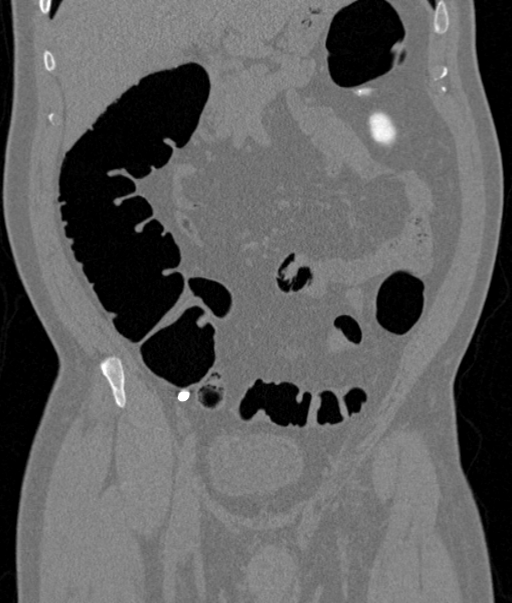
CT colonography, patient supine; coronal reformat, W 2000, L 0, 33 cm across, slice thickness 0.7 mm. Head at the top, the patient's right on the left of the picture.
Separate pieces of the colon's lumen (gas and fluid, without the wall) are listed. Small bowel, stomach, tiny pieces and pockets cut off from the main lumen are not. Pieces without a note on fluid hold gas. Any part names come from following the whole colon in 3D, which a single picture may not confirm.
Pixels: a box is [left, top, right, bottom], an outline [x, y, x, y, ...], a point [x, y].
Colon lumen: 8 pieces.
Stretch from the hepatic flexure to the cecum-ascending junction, on the patient's right, at outline [186, 64, 202, 67, 209, 83, 188, 140, 179, 147, 163, 137, 170, 156, 160, 167, 150, 164, 142, 177, 124, 167, 105, 173, 134, 185, 112, 200, 115, 206, 136, 196, 150, 206, 151, 215, 134, 231, 141, 233, 155, 219, 160, 236, 169, 233, 179, 254, 176, 266, 160, 272, 179, 273, 181, 292, 132, 341, 115, 326, 118, 314, 104, 307, 76, 259, 74, 239, 66, 236, 61, 169, 66, 153, 128, 89]: 4.6 cm wide. Cecum, on the patient's right, at outline [194, 306, 202, 310, 195, 324, 199, 328, 207, 324, 213, 328, 214, 356, 210, 367, 197, 381, 181, 386, 148, 367, 141, 347, 155, 333, 174, 324]: 3.9 cm wide. Sigmoid colon near the rectum, near the midline, at outline [257, 380, 261, 380, 263, 384, 273, 382, 274, 385, 279, 385, 287, 382, 295, 386, 298, 390, 294, 399, 297, 403, 303, 400, 305, 392, 309, 393, 310, 399, 302, 426, 291, 422, 285, 426, 277, 423, 263, 407, 257, 408, 248, 418, 242, 416, 241, 402]: 2.1 cm wide. Sigmoid colon, on the patient's left, at [318, 391, 341, 423]: 1.3 cm wide. Left colic (splenic) flexure, on the patient's left, at [326, 0, 403, 86]: 4.2 cm wide. Sigmoid colon, on the patient's left, at [345, 389, 365, 413]: 1.1 cm wide. Transverse colon, on the patient's left, at [369, 109, 395, 147]: 1.6 cm wide, filled with fluid, tagged (800 HU). Descending colon, on the patient's left, at [377, 272, 423, 334]: 2.9 cm wide.